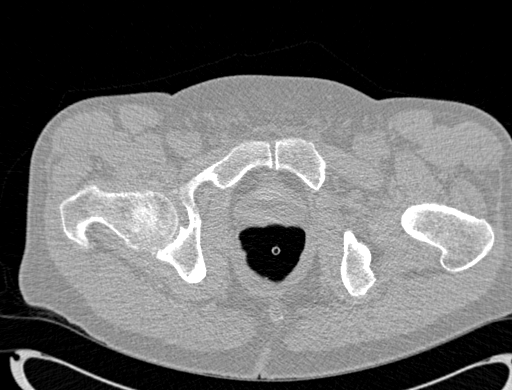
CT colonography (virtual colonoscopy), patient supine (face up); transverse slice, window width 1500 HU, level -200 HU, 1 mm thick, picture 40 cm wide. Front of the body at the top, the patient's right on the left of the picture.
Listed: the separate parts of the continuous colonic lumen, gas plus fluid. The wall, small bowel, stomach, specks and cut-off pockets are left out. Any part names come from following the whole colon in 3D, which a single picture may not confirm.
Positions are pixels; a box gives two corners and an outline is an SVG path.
The slice lies about 20 cm below the top of the iliac crests. Colon lumen: one piece.
1. Rectum, near the midline: x1=240 y1=225 x2=304 y2=280; 3.9 cm wide; gas-filled, no fluid.